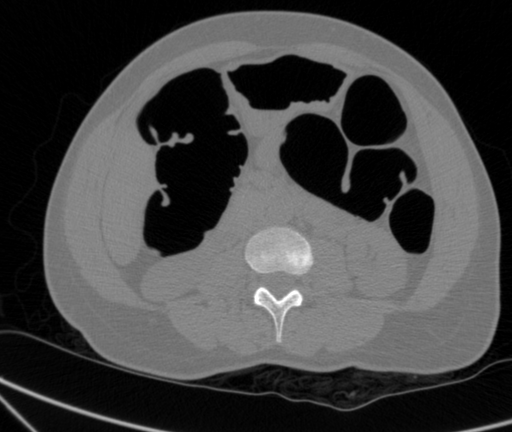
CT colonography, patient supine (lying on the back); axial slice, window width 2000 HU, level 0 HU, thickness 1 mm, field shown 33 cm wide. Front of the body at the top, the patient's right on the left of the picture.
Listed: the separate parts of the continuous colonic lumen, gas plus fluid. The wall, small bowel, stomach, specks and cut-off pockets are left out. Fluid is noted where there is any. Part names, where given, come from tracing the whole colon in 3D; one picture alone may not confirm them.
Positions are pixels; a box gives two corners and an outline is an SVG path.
Level: about 6 cm above the top of the iliac crests. The open lumen of the colon shows in 4 places.
1. Transverse colon running into the right colic (hepatic) flexure, on the patient's right: outline M199 69L219 75L227 102L223 114L231 115L238 124L226 133L243 136L246 155L243 163L237 165L238 174L231 177L230 194L214 225L202 232L195 246L164 255L147 243L144 234L152 196L159 192L162 207L171 203L164 189L168 185L157 177V154L164 146L191 143L194 135L188 131L180 136L172 131L161 141L157 130L149 124L154 142L150 143L143 137L138 119L164 86Z; 4.2 cm wide.
2. Sigmoid colon, on the patient's left: outline M306 114L330 120L345 143L346 161L339 185L343 194L351 188L354 158L363 150L401 151L415 168L413 179L408 181L401 169L397 175L398 191L390 199L382 198L384 207L372 220L309 191L290 175L280 153L287 139V126Z; 4.1 cm wide.
3. Transverse colon near the left colic (splenic) flexure, on the patient's left: x1=342 y1=76 x2=405 y2=144; 3.7 cm wide.
4. Descending colon, on the patient's left: x1=390 y1=190 x2=433 y2=252; 2.7 cm wide.